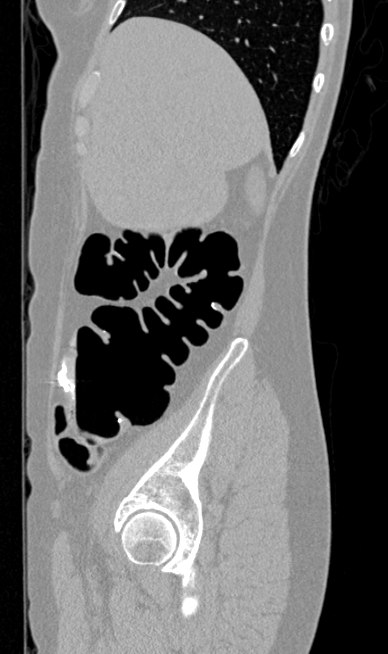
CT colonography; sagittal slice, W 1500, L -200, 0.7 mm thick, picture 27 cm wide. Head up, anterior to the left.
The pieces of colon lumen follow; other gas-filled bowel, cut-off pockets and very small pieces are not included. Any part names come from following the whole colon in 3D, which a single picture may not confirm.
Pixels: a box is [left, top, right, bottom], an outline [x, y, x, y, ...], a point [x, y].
The fluid lies against the anterior wall of the bowel, so the patient is prone.
The plane lies 9 cm right of the midline. 2 separate pieces of colon lumen.
| Part | Place | Width | Content |
| --- | --- | --- | --- |
| stretch from the ascending colon to the cecum | outline [189, 229, 200, 231, 199, 242, 215, 232, 235, 241, 239, 265, 226, 273, 242, 280, 235, 303, 227, 310, 211, 301, 222, 316, 217, 327, 196, 318, 207, 338, 195, 345, 182, 336, 188, 350, 183, 362, 160, 355, 174, 379, 162, 387, 168, 402, 158, 418, 133, 424, 115, 410, 115, 435, 80, 428, 77, 408, 58, 380, 63, 359, 78, 356, 79, 329, 86, 326, 109, 344, 111, 334, 92, 320, 101, 306, 131, 308, 145, 333, 145, 307, 169, 325, 156, 299, 164, 297, 181, 309, 170, 289, 178, 284, 188, 295, 187, 284, 208, 274, 204, 267, 181, 277, 186, 249, 169, 265, 176, 235] | 5.2 cm | 5% of it is fluid, tagged (640 HU), up to 13 mm deep, fluid at [58, 359, 76, 406] |
| transverse colon running into the right colic (hepatic) flexure | [75, 230, 164, 299] | 2.5 cm | gas-filled, no fluid |